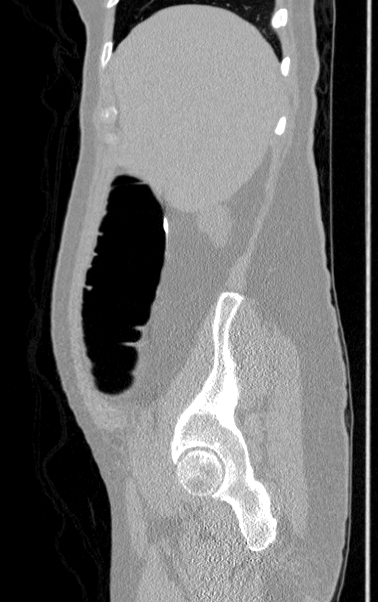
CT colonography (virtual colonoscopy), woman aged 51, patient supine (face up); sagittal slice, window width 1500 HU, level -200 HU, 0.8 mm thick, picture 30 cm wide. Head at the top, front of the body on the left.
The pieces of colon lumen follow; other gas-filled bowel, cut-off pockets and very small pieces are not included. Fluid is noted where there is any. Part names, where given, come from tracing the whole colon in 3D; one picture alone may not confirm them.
In pixels: boxes by their left, top, right and bottom edges, outlines as x,y pairs in turn, points as (x, y).
The plane lies 9 cm right of the midline. One piece of colon lumen.
| Part | Place | Width | Content |
| --- | --- | --- | --- |
| colon | outline (124,175,137,179,134,184,145,184,150,189,167,223,167,246,149,315,145,323,132,327,139,332,139,338,120,343,136,353,129,371,130,383,114,393,98,387,93,374,95,363,87,353,82,310,84,289,93,288,86,284,87,271,98,255,95,249,99,235,104,233,99,229,108,212,108,199,115,186,112,183) | 5.2 cm | a little fluid, tagged bright, near 1160 HU, up to 4 mm deep, fluid at (l=163, t=218, r=167, b=237) |